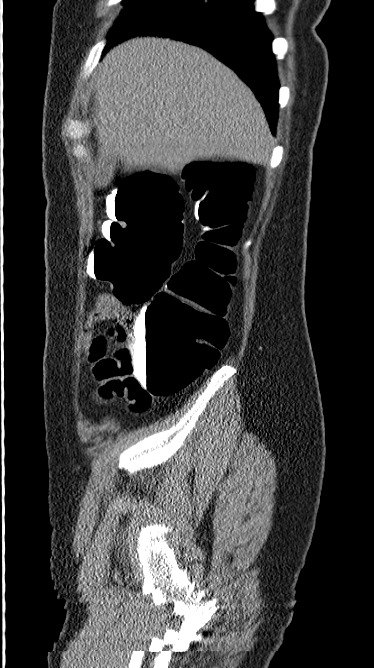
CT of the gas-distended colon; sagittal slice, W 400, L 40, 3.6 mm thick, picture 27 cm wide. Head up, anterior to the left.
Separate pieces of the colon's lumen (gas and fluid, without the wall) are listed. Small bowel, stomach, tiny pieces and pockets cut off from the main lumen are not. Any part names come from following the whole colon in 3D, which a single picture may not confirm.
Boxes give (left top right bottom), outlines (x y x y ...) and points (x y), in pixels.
The fluid lies against the anterior wall of the bowel, so the patient is prone.
The plane lies 11 cm right of the midline. 6 separate pieces of colon lumen.
1. Transverse colon near the right colic (hepatic) flexure: (88 174 182 302); 4.1 cm wide; about 5% fluid, contrast-tagged, about 1810 HU, up to 9 mm deep, fluid at (107 189 118 220), (102 221 111 239) and (88 254 96 277).
2. Cecum: (134 293 227 393); 4.5 cm wide; fluid fills about 15%, tagged bright, near 1210 HU, up to 11 mm deep, fluid at (134 306 148 386).
3. Cecum near the ascending colon: outline (190 262 198 263 226 283 229 295 222 313 170 288 169 283 172 277); 2.4 cm wide; filled with gas.
4. Right colic (hepatic) flexure running into the ascending colon: (187 164 251 226); 2.6 cm wide; a little fluid, tagged bright, near 710 HU, up to 4 mm deep, fluid at (195 207 199 218).
5. Ascending colon near the cecum: (197 243 233 272); 1.6 cm wide; no fluid.
6. Ascending colon near the right colic (hepatic) flexure: outline (236 225 240 225 240 227 238 235 233 244 217 242 216 240 208 239 203 236 208 232 217 231); 1.1 cm wide; no fluid.